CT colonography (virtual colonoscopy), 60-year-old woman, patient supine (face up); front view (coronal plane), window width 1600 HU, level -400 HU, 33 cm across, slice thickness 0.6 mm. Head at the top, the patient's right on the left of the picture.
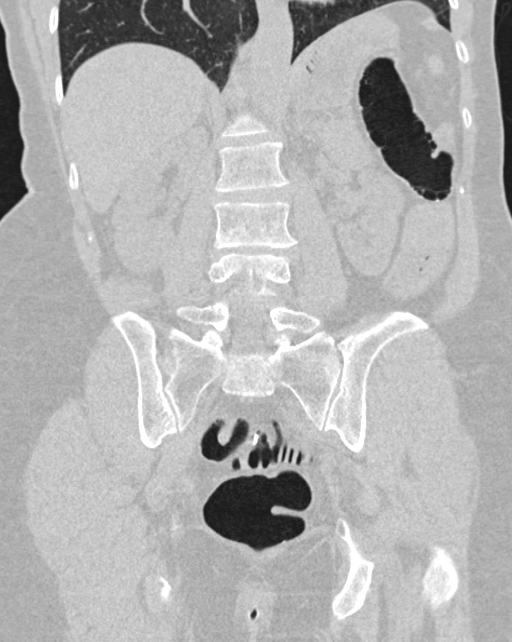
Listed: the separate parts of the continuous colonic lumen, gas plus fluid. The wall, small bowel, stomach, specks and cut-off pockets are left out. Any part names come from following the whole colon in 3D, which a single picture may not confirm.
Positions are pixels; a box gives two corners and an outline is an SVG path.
4 separate pieces of colon lumen.
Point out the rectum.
Near the midline, x1=204 y1=472 x2=310 y2=547, 3.9 cm wide, no fluid.
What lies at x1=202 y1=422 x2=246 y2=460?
Sigmoid colon, 1.1 cm wide, filled with gas.
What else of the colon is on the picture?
Sigmoid colon, near the midline, outline M267 445L270 451H272L275 446L278 447L276 460L273 457H271L266 466H263V462L261 459L262 457L259 454L256 466H251L249 464L250 453L256 450L257 448L259 451H261Z, 0.7 cm wide, no fluid.
Descending colon near the splenic flexure, on the patient's left, outline M377 59L392 62L415 120L421 122L424 133L430 135L428 141L435 145L430 149V158L436 159L441 152L450 157V184L443 198L429 199L423 191L412 189L408 180L387 163L382 153L384 146L372 139L359 92L364 72Z, 3.0 cm wide, almost all gas.